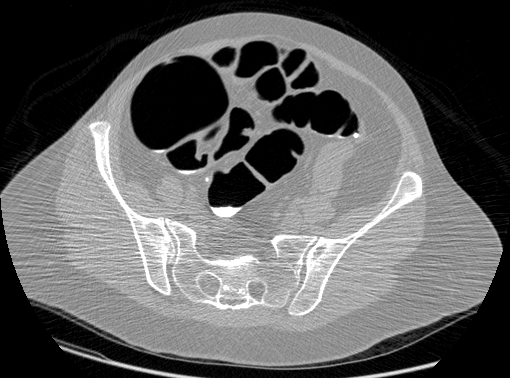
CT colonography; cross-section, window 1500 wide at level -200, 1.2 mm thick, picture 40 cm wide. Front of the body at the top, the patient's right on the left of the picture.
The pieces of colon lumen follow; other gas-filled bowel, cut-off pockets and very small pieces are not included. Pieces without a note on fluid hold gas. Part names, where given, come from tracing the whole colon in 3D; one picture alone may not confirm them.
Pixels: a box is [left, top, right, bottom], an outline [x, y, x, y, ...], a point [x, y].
Position: supine, as the fluid layers on the back side.
The slice lies about 6 cm below the iliac crests. Colon lumen: 4 pieces.
1. Colonic loop, on the patient's right: [131, 56, 227, 152]; 5.6 cm wide.
2. Colonic loop, near the midline: outline [241, 162, 264, 188, 241, 204, 233, 214, 229, 216, 218, 215, 213, 211, 208, 196, 214, 175, 217, 172, 228, 174]; 2.9 cm wide; fluid fills about 15%, contrast-tagged, about 1990 HU, up to 10 mm deep, fluid at [212, 204, 239, 216].
3. Colonic loop, near the midline: outline [281, 129, 297, 135, 302, 144, 302, 151, 298, 153, 291, 148, 289, 151, 295, 159, 294, 165, 274, 181, 269, 181, 245, 158, 258, 140]; 3.0 cm wide.
4. Colonic loop, on the patient's left: [273, 91, 356, 135]; 3.0 cm wide; gas, with bright residue at its wall.